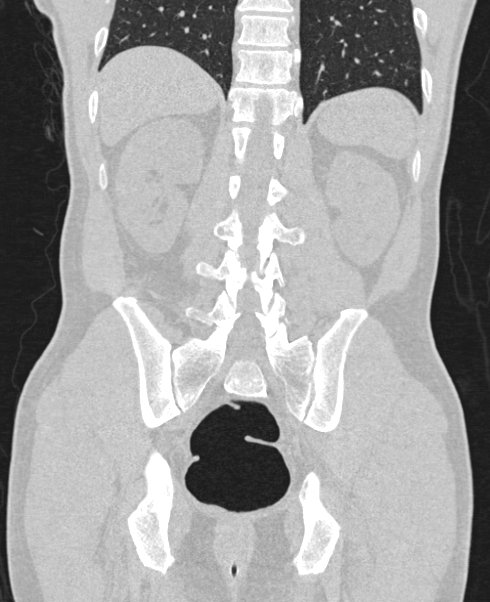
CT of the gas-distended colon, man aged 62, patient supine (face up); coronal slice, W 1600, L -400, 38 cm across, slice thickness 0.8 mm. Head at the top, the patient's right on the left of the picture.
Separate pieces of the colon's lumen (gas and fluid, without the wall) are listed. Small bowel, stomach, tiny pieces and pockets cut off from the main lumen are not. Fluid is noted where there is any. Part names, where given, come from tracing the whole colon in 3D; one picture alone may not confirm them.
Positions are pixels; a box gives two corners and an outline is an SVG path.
Colon lumen: one piece.
1. Rectum, near the midline: x1=185 y1=401 x2=289 y2=511; 5.5 cm wide.